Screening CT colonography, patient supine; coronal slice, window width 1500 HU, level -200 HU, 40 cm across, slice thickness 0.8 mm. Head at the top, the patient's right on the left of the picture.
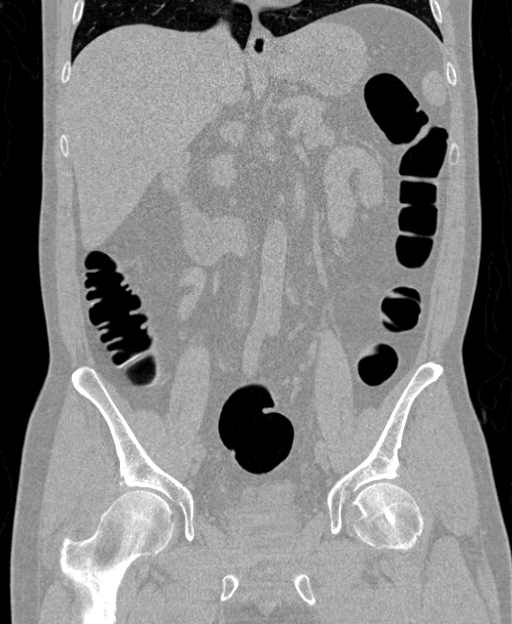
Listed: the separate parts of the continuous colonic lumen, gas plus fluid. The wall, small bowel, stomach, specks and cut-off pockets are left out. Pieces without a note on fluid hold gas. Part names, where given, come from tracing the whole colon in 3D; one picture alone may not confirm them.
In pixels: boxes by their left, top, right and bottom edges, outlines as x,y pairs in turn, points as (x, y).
The open lumen of the colon shows in 9 places.
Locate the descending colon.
On the patient's left, outline (381,74,396,77,417,101,414,111,421,111,427,117,427,121,408,141,396,143,390,140,367,106,366,84,371,78), 3.5 cm wide; on the patient's left, (l=382, t=298, r=419, b=331), 2.2 cm wide; on the patient's left, (l=394, t=288, r=419, b=300), 0.7 cm wide; on the patient's left, (l=396, t=236, r=431, b=266), 2.2 cm wide; on the patient's left, outline (434,127,444,129,447,134,443,160,436,175,401,174,399,170,403,156), 2.6 cm wide; on the patient's left, (l=399, t=181, r=436, b=235), 2.4 cm wide.
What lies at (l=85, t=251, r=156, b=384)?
Ascending colon, 2.5 cm wide, a trace of fluid.
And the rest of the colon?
Sigmoid colon, near the midline, (l=219, t=385, r=293, b=472), 4.3 cm wide.
Sigmoid-descending junction, on the patient's left, (l=359, t=344, r=397, b=384), 2.2 cm wide.